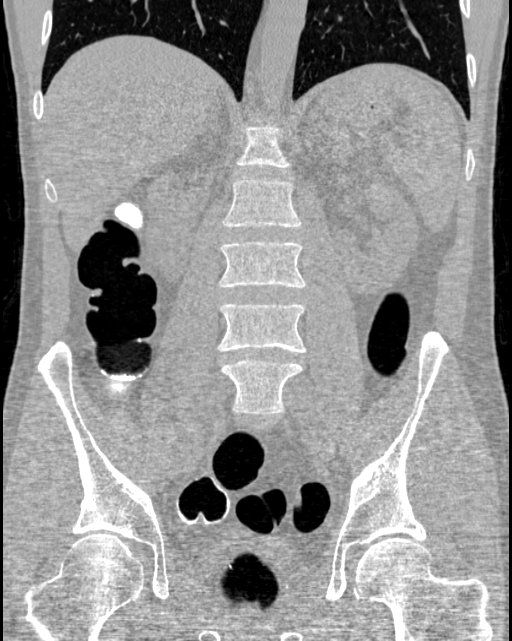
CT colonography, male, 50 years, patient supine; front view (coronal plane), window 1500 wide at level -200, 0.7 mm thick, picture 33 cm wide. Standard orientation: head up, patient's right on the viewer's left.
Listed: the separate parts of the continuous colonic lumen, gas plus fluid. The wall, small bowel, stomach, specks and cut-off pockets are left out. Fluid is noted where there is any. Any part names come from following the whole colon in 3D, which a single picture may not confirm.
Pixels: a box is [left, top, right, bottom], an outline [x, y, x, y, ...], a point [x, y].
The open lumen of the colon shows in 7 places.
Ascending colon near the cecum, on the patient's right, at outline [106, 221, 118, 223, 133, 233, 137, 255, 124, 256, 120, 263, 125, 268, 137, 265, 136, 275, 149, 276, 156, 289, 150, 308, 155, 317, 152, 331, 127, 342, 145, 342, 150, 353, 146, 369, 134, 378, 102, 372, 98, 342, 87, 325, 87, 314, 99, 310, 90, 299, 100, 297, 103, 289, 84, 285, 78, 262, 93, 235, 107, 232]: 3.4 cm wide, gas, with bright residue at its wall. Ascending colon, on the patient's right, at [114, 202, 143, 228]: 1.4 cm wide, fluid-filled, almost no gas, tagged bright, near 1710 HU. Sigmoid colon, near the midline, at [213, 433, 263, 489]: 2.9 cm wide, gas-filled; some tagged residue lies along the wall. Rectum, near the midline, at outline [243, 555, 253, 555, 273, 576, 277, 588, 276, 593, 270, 602, 269, 597, 265, 599, 267, 604, 264, 606, 265, 604, 258, 597, 248, 600, 240, 596, 242, 593, 239, 591, 236, 592, 238, 596, 232, 597, 230, 591, 226, 592, 229, 588, 223, 586, 223, 582, 228, 576, 227, 572, 234, 569, 232, 564]: 2.3 cm wide. Sigmoid colon, near the midline, at [236, 489, 285, 532]: 1.9 cm wide. Sigmoid colon, on the patient's left, at [294, 483, 329, 531]: 1.8 cm wide. Descending colon near the sigmoid colon, on the patient's left, at [368, 294, 408, 374]: 2.3 cm wide.